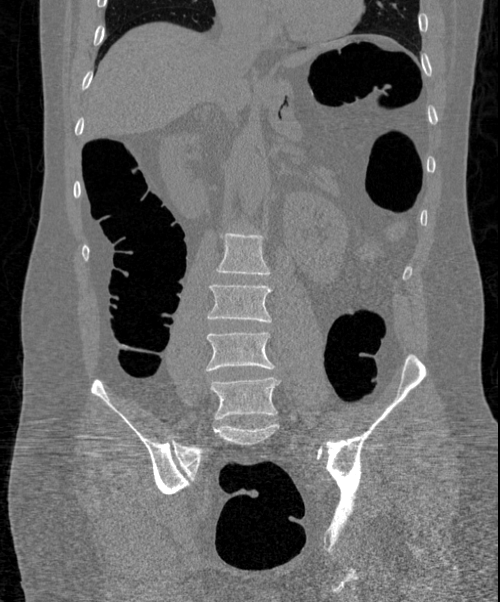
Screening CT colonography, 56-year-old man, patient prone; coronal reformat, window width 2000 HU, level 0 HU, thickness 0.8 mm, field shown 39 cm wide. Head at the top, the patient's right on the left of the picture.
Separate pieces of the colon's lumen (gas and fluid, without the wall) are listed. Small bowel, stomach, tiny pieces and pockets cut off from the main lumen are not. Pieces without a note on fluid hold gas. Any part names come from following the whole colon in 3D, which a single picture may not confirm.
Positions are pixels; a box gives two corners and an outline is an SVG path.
6 separate pieces of colon lumen.
| Part | Side | Place | Width |
| --- | --- | --- | --- |
| right colic (hepatic) flexure running into the ascending colon | on the patient's right | outline M98 139L123 145L136 163L130 172L139 170L146 184L139 201L150 192L174 218L169 225L178 224L184 234L179 299L173 312L159 314L172 320L162 325L168 339L159 351L120 342L112 328L110 307L118 306L110 299L120 298L110 293L112 270L129 275L113 258L134 251L115 249L125 235L111 242L105 234L100 222L110 214L91 213L82 151Z | 4.1 cm |
| stretch from the ascending colon to the cecum | on the patient's right | x1=119 y1=350 x2=160 y2=377 | 1.9 cm |
| rectum | near the midline | x1=215 y1=462 x2=305 y2=569 | 5.4 cm |
| splenic flexure | on the patient's left | x1=308 y1=42 x2=421 y2=106 | 3.8 cm |
| descending colon near the sigmoid colon | on the patient's left | x1=324 y1=310 x2=384 y2=400 | 3.2 cm |
| descending colon | on the patient's left | x1=366 y1=132 x2=421 y2=211 | 4.3 cm |